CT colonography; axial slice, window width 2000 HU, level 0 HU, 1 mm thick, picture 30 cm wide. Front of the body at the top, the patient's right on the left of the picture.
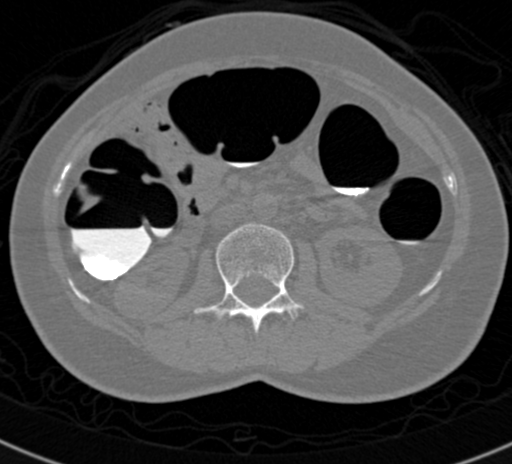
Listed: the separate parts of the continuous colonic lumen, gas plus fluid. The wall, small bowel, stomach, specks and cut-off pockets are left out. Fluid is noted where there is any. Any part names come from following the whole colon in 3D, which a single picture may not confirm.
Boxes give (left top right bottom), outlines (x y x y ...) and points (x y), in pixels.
Position: supine (lying on the back), as the fluid layers on the back side.
The slice lies about 7 cm above the iliac crests. The open lumen of the colon shows in 4 places.
1. Right colic (hepatic) flexure running into the ascending colon, on the patient's right: outline (112 139 141 151 156 167 158 176 145 171 140 180 146 185 163 185 171 193 176 217 171 230 161 237 153 233 152 223 141 214 141 259 116 278 100 280 83 267 73 249 72 226 65 216 74 191 81 203 77 216 103 199 82 176 87 171 108 175 119 171 90 163 94 150); 4.1 cm wide; about 35% fluid, tagged (910 HU), up to 33 mm deep, fluid at (71 225 143 280) and (151 225 171 237).
2. Transverse colon, across the midline: (169 68 319 166); 4.7 cm wide; a little fluid, tagged bright, near 750 HU, up to 4 mm deep, fluid at (227 161 259 166).
3. Transverse colon, on the patient's left: (319 105 397 195); 4.1 cm wide; about 5% fluid, tagged bright, near 1580 HU, up to 6 mm deep, fluid at (332 185 368 195).
4. Descending colon, on the patient's left: (380 178 440 238); 3.2 cm wide.